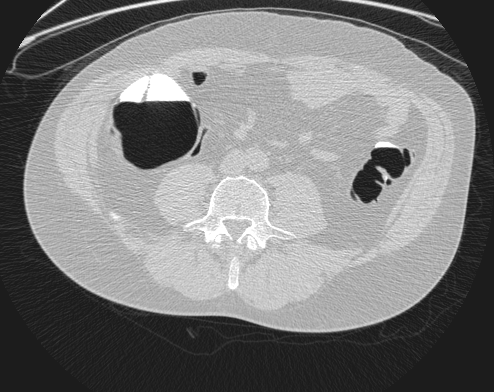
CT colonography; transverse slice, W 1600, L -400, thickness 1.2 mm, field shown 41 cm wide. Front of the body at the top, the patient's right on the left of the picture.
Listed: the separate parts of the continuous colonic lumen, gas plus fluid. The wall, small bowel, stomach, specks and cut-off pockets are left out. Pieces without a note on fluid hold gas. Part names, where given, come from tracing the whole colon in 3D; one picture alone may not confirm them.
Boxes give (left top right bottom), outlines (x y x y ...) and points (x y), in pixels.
Patient prone (lying on the front): fluid settles along the anterior wall.
Level: at the iliac crests. 2 separate pieces of colon lumen.
1. Cecum near the ascending colon, on the patient's right: (114 74 197 168); 6.2 cm wide; about 25% fluid, tagged bright, near 1100 HU, up to 26 mm deep, fluid at (119 74 188 104).
2. Descending colon near the sigmoid colon, on the patient's left: outline (379 142 395 145 403 158 405 157 404 149 406 149 409 163 403 166 401 173 396 177 392 176 381 165 375 165 374 167 380 173 382 182 377 179 374 182 381 188 375 197 376 200 373 198 365 202 355 192 353 182 359 171 362 171 364 165 372 158 371 152 376 149 375 145); 2.0 cm wide; fluid fills about 5%, contrast-tagged, about 990 HU, up to 6 mm deep, fluid at (375 142 397 148).